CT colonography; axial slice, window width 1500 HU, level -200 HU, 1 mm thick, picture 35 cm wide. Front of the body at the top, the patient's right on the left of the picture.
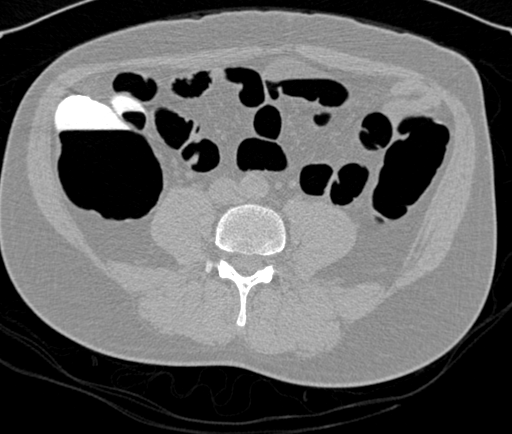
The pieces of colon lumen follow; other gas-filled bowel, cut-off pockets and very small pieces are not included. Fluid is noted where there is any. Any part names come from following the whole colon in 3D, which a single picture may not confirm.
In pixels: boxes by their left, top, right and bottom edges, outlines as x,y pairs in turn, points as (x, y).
Patient prone: fluid settles along the front wall.
The slice lies about 1 cm above the top of the iliac crests. 2 separate pieces of colon lumen.
Cecum, on the patient's right, at (l=58, t=95, r=161, b=219): 6.0 cm wide, about 20% fluid, tagged bright, near 730 HU, up to 26 mm deep, fluid at (l=59, t=95, r=128, b=132). Descending colon near the sigmoid colon, on the patient's left, at outline (422,117,447,129,442,159,418,197,404,206,405,212,396,218,387,217,373,202,386,152,395,142,404,141,410,135,409,131,401,133,398,129,404,120): 3.5 cm wide.